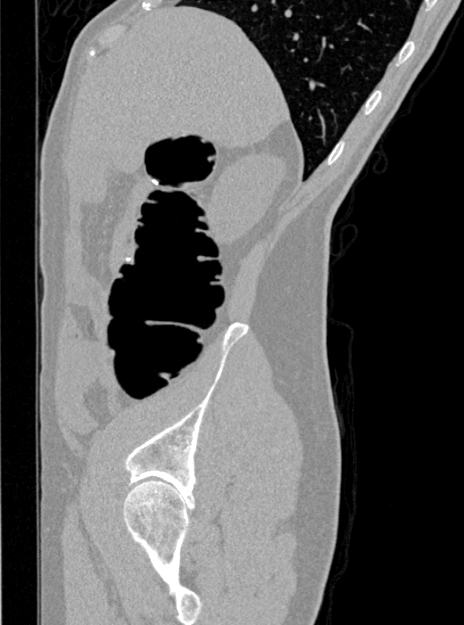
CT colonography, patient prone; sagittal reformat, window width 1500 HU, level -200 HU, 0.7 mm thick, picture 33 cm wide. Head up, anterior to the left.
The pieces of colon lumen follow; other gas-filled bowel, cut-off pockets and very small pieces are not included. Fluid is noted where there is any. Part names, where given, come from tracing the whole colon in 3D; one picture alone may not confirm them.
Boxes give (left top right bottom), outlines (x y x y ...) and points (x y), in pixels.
The plane lies 9 cm right of the midline. Colon lumen: 2 pieces.
Stretch from the ascending colon to the cecum at outline (156 190 183 192 202 209 196 219 207 228 194 231 213 241 217 255 195 259 219 263 220 273 213 277 218 280 208 284 222 288 223 300 205 328 143 321 196 332 201 348 176 376 159 371 167 383 139 399 117 378 116 351 108 342 114 318 109 297 115 280 124 276 122 266 135 264 127 257 139 247 135 232 144 226 138 220 142 205 158 202 148 197): 5.3 cm wide, a little fluid, tagged (230 HU), up to 6 mm deep, fluid at (127 253 135 260). Right colic (hepatic) flexure at (145 135 214 186): 3.0 cm wide.